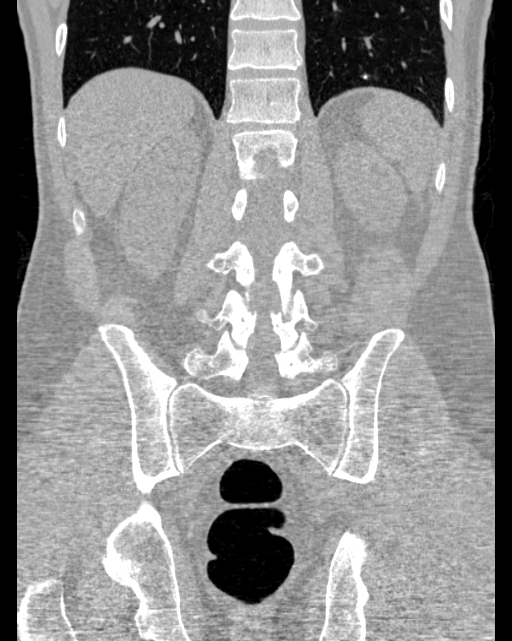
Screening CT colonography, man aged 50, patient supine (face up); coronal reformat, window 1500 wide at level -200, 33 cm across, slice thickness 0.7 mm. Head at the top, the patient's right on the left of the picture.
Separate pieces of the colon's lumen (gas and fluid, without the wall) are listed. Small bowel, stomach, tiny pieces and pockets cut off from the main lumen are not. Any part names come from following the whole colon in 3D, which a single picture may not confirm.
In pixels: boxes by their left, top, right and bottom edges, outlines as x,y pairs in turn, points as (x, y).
Colon lumen: 2 pieces.
Rectum, near the midline, at (l=208, t=509, r=293, b=603): 4.5 cm wide, filled with gas. Rectosigmoid region, near the midline, at (l=220, t=460, r=281, b=502): 2.7 cm wide, filled with gas.